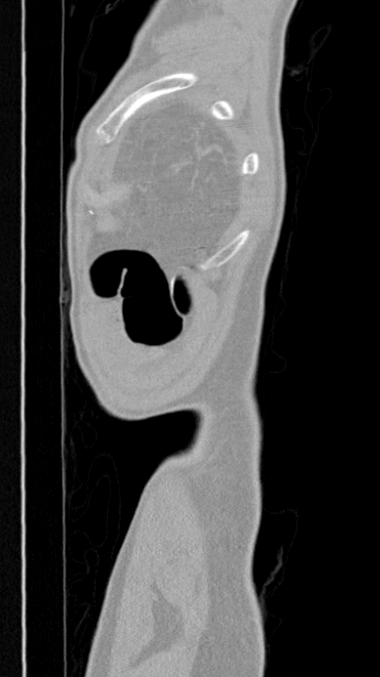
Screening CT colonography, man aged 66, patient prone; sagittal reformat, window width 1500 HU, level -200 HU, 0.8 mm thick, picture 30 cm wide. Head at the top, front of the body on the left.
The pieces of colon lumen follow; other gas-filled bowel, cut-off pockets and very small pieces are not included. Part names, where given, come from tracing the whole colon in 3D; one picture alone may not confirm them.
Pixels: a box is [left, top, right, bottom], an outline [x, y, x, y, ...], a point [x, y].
The plane lies 16 cm left of the midline. One piece of colon lumen.
1. Colonic loop: [174, 281, 189, 312]; 1.1 cm wide; gas-filled, no fluid.